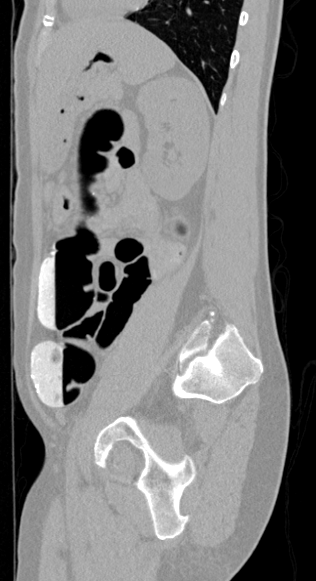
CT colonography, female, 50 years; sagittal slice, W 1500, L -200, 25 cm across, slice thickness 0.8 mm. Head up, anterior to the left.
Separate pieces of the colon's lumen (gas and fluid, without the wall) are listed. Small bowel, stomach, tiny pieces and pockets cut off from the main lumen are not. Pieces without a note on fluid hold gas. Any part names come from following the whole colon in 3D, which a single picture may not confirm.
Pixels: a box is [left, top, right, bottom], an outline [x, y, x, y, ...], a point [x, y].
Patient prone (face down): fluid settles along the anterior wall.
The plane lies 5 cm left of the midline. The open lumen of the colon shows in 4 places.
| Part | Place | Width | Content |
| --- | --- | --- | --- |
| sigmoid colon near the descending colon | [31, 344, 94, 406] | 2.8 cm | fluid fills about 60%, contrast-tagged, about 350 HU, up to 27 mm deep, fluid at [31, 346, 64, 406] |
| transverse colon | [38, 227, 97, 329] | 3.7 cm | 30% of it is fluid, tagged (470 HU), up to 16 mm deep, fluid at [38, 250, 57, 329] |
| transverse colon near the splenic flexure | outline [102, 110, 113, 111, 119, 116, 122, 131, 117, 139, 108, 140, 111, 144, 108, 150, 95, 152, 104, 157, 105, 167, 93, 173, 85, 187, 80, 169, 81, 138, 88, 121] | 2.4 cm | gas |
| transverse colon | [84, 193, 94, 210] | 0.7 cm | gas |